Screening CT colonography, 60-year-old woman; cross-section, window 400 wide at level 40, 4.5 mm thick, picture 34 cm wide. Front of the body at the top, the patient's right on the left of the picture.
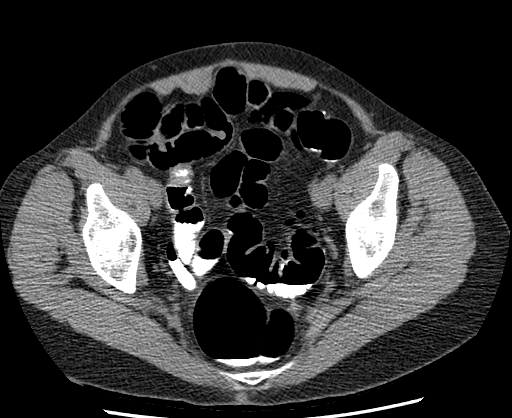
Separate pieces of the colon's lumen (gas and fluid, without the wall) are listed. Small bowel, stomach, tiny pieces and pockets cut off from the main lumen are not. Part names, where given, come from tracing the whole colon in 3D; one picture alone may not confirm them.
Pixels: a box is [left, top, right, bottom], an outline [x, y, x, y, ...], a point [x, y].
The fluid lies against the back wall of the bowel, so the patient is supine (face up).
Height: about 11 cm below the top of the iliac crests. Colon lumen: 5 pieces.
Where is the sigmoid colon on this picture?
Near the midline, outline [244, 215, 259, 224, 260, 240, 248, 246, 242, 256, 246, 257, 263, 247, 264, 255, 271, 255, 266, 273, 270, 276, 276, 266, 275, 277, 279, 284, 283, 282, 284, 271, 289, 269, 290, 262, 301, 268, 303, 266, 295, 252, 321, 251, 322, 265, 304, 292, 285, 297, 257, 286, 237, 271, 228, 255, 235, 234, 230, 223, 234, 218], 1.7 cm wide, fluid fills about 20%, tagged bright, near 1050 HU, fluid at [245, 276, 311, 297]; on the patient's left, [293, 234, 313, 246], 0.6 cm wide, filled with gas; on the patient's left, outline [314, 112, 321, 114, 321, 119, 326, 126, 336, 122, 341, 123, 348, 130, 349, 138, 347, 144, 339, 156, 332, 158, 324, 156, 326, 149, 319, 142, 313, 146, 308, 141, 304, 144, 298, 128, 299, 116, 304, 113, 310, 115], 1.8 cm wide, no fluid.
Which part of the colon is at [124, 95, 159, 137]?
Cecum, 1.7 cm wide, gas-filled, no fluid.
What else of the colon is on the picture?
Rectum near the sigmoid colon, near the midline, outline [221, 279, 231, 280, 248, 291, 260, 308, 254, 329, 254, 357, 266, 355, 276, 314, 289, 319, 291, 336, 286, 347, 275, 354, 277, 358, 232, 364, 217, 360, 202, 347, 195, 326, 196, 306, 203, 292], 4.1 cm wide, 5% of it is fluid, tagged bright, near 830 HU, up to 7 mm deep, fluid at [217, 355, 277, 364].